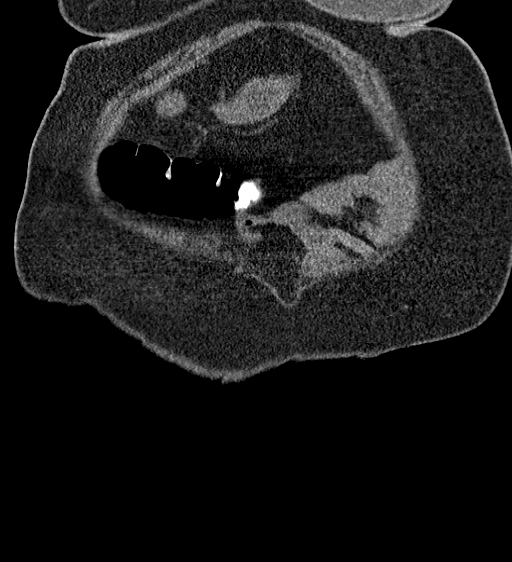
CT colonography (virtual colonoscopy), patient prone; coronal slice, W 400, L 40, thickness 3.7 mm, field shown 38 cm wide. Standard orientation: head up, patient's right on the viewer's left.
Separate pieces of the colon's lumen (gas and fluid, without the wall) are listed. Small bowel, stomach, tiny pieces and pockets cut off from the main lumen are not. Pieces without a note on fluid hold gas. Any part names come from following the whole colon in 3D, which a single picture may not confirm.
Positions are pixels; a box gives two corners and an outline is an SVG path.
One piece of colon lumen.
1. Loop of colon, on the patient's right: outline M121 142L133 143L135 159L142 146L164 154L168 164L163 176L169 181L177 159L215 167L218 175L213 186L220 189L223 181L226 187L234 188L230 203L214 214L196 216L140 207L122 200L104 186L103 180L105 157Z; 3.5 cm wide; a trace of fluid.